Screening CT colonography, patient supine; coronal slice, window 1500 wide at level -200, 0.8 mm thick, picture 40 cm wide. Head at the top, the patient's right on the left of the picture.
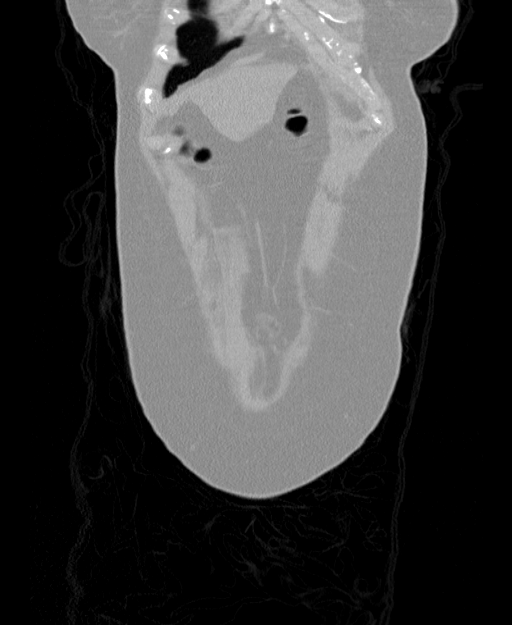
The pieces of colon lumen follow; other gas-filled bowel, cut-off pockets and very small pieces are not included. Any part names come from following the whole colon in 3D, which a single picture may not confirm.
Pixels: a box is [left, top, right, bottom], an outline [x, y, x, y, ...], a point [x, y].
The open lumen of the colon shows in 2 places.
1. Right colic (hepatic) flexure, on the patient's right: [196, 150, 208, 160]; 0.8 cm wide; gas-filled, no fluid.
2. Transverse colon, on the patient's left: [287, 117, 306, 131]; 1.1 cm wide; filled with gas.